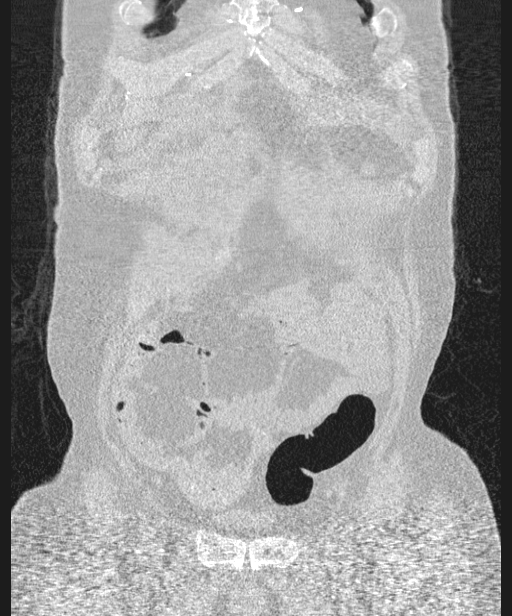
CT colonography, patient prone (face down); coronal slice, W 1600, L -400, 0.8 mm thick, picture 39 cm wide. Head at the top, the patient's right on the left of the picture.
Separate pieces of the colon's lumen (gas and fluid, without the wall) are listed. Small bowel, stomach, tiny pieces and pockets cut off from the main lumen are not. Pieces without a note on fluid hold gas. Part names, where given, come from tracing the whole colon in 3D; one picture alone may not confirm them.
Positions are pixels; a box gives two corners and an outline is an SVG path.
Colon lumen: one piece.
1. Colonic loop, on the patient's left: outline M352 395L371 401L374 408L371 432L332 466L315 472L299 468L312 481L305 499L287 505L276 501L266 481L273 453L288 438L313 437L315 428Z; 3.2 cm wide.